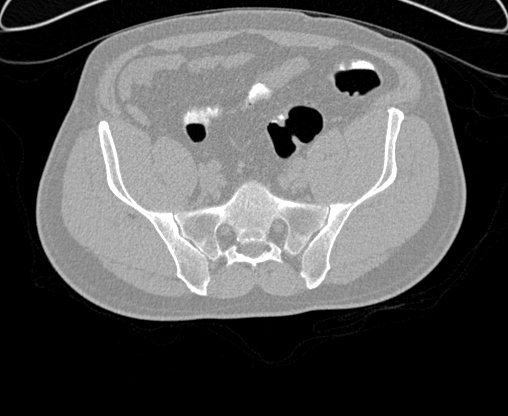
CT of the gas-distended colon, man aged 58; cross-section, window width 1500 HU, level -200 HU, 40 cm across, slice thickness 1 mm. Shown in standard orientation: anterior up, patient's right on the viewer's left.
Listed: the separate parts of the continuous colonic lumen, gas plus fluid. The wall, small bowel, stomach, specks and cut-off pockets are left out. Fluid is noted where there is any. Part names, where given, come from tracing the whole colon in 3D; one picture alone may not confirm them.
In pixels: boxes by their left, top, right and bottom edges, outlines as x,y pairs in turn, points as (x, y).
Patient prone (lying on the front): fluid settles along the anterior wall.
Level: about 7 cm below the iliac crests. The open lumen of the colon shows in 2 places.
| Part | Side | Place | Width | Content |
| --- | --- | --- | --- | --- |
| sigmoid colon | on the patient's left | outline (300,106,317,111,321,117,321,128,307,142,302,141,294,133,291,134,290,139,294,149,289,155,280,156,275,149,268,126,270,123,274,123,279,127,285,127,289,112,293,108) | 2.4 cm | gas |
| sigmoid colon | on the patient's left | (l=336, t=62, r=379, b=94) | 2.3 cm | about 20% fluid, contrast-tagged, about 580 HU, up to 8 mm deep, fluid at (l=339, t=62, r=373, b=71) |
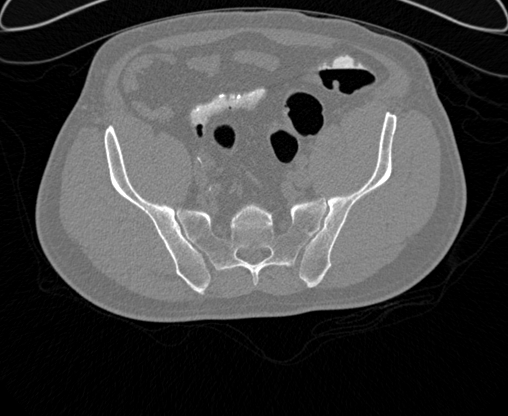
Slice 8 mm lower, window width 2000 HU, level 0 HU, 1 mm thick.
Colon lumen: 4 pieces.
| Part | Side | Place | Width | Content |
| --- | --- | --- | --- | --- |
| upper rectum or lowest sigmoid colon | near the midline | (l=214, t=126, r=234, b=147) | 1.4 cm | gas |
| sigmoid colon | near the midline | (l=271, t=131, r=297, b=161) | 1.8 cm | gas |
| sigmoid colon | on the patient's left | (l=287, t=93, r=322, b=134) | 2.5 cm | gas |
| sigmoid colon | on the patient's left | outline (343,56,348,56,355,63,362,65,373,76,373,80,354,89,350,93,340,90,340,82,337,79,331,80,331,88,327,87,323,83,320,75,320,67,323,64,330,64,336,58) | 2.1 cm | fluid fills about 30%, contrast-tagged, about 570 HU, up to 12 mm deep, fluid at (l=320, t=56, r=365, b=70) |
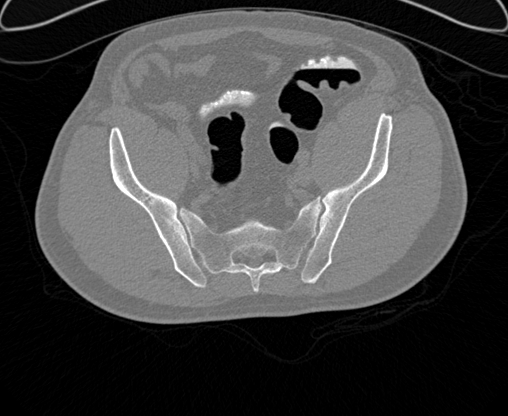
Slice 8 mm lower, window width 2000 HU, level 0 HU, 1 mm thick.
The open lumen of the colon shows in 3 places.
| Part | Side | Place | Width | Content |
| --- | --- | --- | --- | --- |
| upper rectum or lowest sigmoid colon | near the midline | (l=208, t=112, r=244, b=183) | 2.3 cm | gas |
| sigmoid colon | near the midline | (l=270, t=127, r=297, b=162) | 2.0 cm | gas-filled; some tagged residue lies along the wall |
| sigmoid colon | on the patient's left | outline (324,57,345,57,351,60,359,78,353,82,341,79,335,88,331,87,325,78,318,82,317,87,303,79,295,80,300,89,313,95,321,105,321,115,315,126,312,129,299,127,291,121,292,115,289,112,282,111,279,105,280,96,301,65,311,59,318,61) | 2.4 cm | fluid fills about 20%, contrast-tagged, about 620 HU, up to 11 mm deep, fluid at (l=299, t=57, r=356, b=70) |